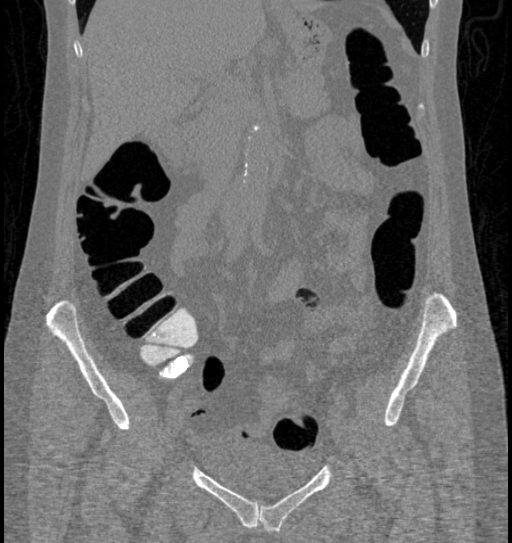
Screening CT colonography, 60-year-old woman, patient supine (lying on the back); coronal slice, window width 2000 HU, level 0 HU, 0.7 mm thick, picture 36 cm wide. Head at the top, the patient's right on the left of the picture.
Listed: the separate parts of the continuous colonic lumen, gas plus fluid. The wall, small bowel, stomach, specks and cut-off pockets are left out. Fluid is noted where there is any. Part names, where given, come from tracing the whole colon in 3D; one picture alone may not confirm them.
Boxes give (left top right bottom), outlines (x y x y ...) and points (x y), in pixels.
7 separate pieces of colon lumen.
1. Ascending colon near the hepatic flexure, on the patient's right: (77 196 153 265); 3.0 cm wide.
2. Stretch from the ascending colon to the cecum, on the patient's right: outline (136 261 142 263 141 276 152 273 161 285 158 293 169 295 175 310 184 308 196 327 195 343 181 346 175 355 152 364 141 358 141 347 147 344 145 338 128 334 125 323 130 320 125 315 115 317 109 307 110 299 102 295 99 282 92 276 93 271 107 265); 3.4 cm wide; 50% of it is fluid, contrast-tagged, about 600 HU, fluid at (102 262 143 300), (125 290 169 328) and (136 304 197 364).
3. Hepatic flexure, on the patient's right: outline (131 142 140 142 147 146 169 181 166 193 156 200 147 200 142 196 141 182 132 187 128 196 133 198 131 202 107 194 94 182 116 150 124 143); 2.8 cm wide.
4. Cecum, on the patient's right: outline (183 354 191 354 193 355 193 359 189 366 179 376 175 378 164 378 159 375 159 373 169 363 174 360 175 357); 1.1 cm wide; filled with fluid, tagged (2220 HU).
5. Sigmoid colon, on the patient's left: (274 417 317 449); 1.8 cm wide.
6. Descending colon running into the splenic flexure, on the patient's left: outline (355 30 362 30 380 42 386 59 382 65 391 72 390 78 381 84 398 93 395 103 405 108 409 117 406 124 419 142 418 155 394 165 383 163 366 148 362 115 355 99 360 90 352 83 351 61 346 51 347 36); 3.2 cm wide.
7. Descending colon near the sigmoid colon, on the patient's left: (371 192 422 306); 2.9 cm wide.